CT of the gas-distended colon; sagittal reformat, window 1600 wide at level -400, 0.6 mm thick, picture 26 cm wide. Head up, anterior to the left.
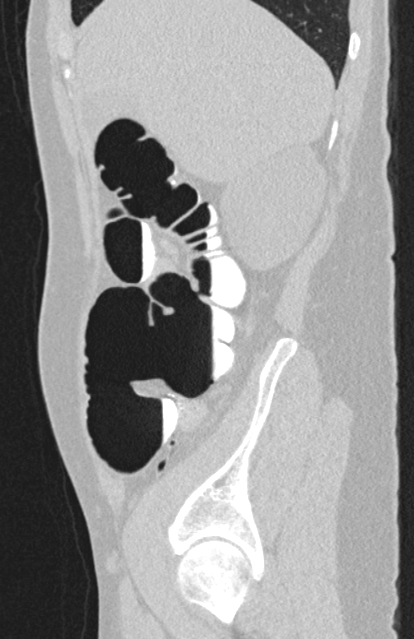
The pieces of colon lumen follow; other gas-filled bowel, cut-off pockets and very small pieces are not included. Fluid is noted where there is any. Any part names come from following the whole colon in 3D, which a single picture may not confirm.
In pixels: boxes by their left, top, right and bottom edges, outlines as x,y pairs in turn, points as (x, y).
Patient supine: fluid settles along the posterior wall.
The plane lies 8 cm right of the midline. Colon lumen: 5 pieces.
1. Stretch from the ascending colon to the cecum: outline (170,273,186,279,203,304,221,305,231,316,233,336,227,345,232,361,217,378,210,373,212,382,193,397,175,391,163,378,130,380,132,391,139,397,171,400,176,408,176,422,166,442,143,466,130,472,117,470,100,456,88,429,91,394,85,377,89,363,85,349,89,315,100,295,109,288,137,287,148,297,147,324,153,327,153,304,165,316,175,311,173,306,157,300,150,289,161,275); 4.8 cm wide; about 10% fluid, tagged bright, near 840 HU, up to 16 mm deep, fluid at (l=208, t=304, r=233, b=378) and (l=160, t=399, r=176, b=444).
2. Ascending colon near the right colic (hepatic) flexure: outline (123,119,136,122,143,129,137,142,155,140,172,162,172,172,165,179,170,188,185,184,195,191,195,203,167,226,160,225,155,215,132,215,122,200,133,195,119,195,123,186,110,189,101,178,106,167,97,165,95,160,99,136,112,122); 3.3 cm wide.
3. Transverse colon: (l=104, t=218, r=154, b=282); 3.0 cm wide; about 25% fluid, tagged (660 HU), up to 10 mm deep, fluid at (l=139, t=222, r=154, b=281).
4. Ascending colon: outline (204,203,211,205,217,217,218,223,215,229,220,239,220,244,216,249,195,248,198,245,206,243,204,238,188,241,205,233,207,229,206,226,199,227,198,229,181,235,174,230,177,224,189,217); 1.4 cm wide; 40% of it is fluid, contrast-tagged, about 510 HU, up to 11 mm deep, fluid at (l=204, t=205, r=220, b=249).
5. Ascending colon: (l=193, t=254, r=245, b=296); 2.5 cm wide; fluid fills about 75%, contrast-tagged, about 590 HU, up to 25 mm deep, fluid at (l=206, t=254, r=245, b=296).